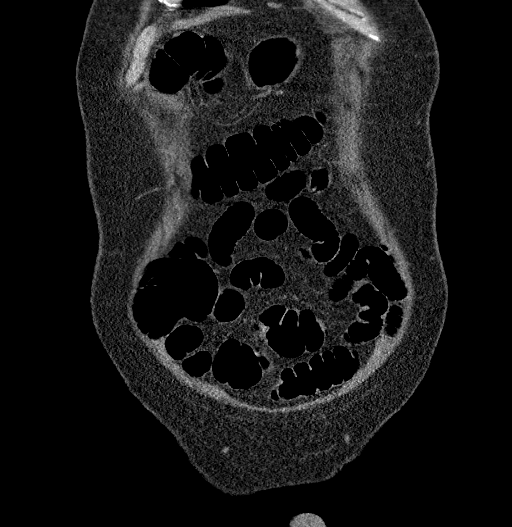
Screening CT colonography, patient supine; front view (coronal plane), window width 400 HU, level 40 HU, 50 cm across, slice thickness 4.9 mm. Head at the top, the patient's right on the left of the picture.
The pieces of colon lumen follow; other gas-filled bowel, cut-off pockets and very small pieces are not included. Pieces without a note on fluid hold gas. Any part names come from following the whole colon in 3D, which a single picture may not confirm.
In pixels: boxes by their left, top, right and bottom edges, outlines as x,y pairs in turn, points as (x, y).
10 separate pieces of colon lumen.
Loop of colon, on the patient's right, at (l=135, t=260, r=216, b=334): 5.3 cm wide. Loop of colon, on the patient's right, at outline (160,51,162,51,186,74,183,82,171,90,159,88,152,79,154,62,159,60,158,52): 2.7 cm wide. Loop of colon, on the patient's right, at outline (185,33,192,33,198,36,203,50,207,54,209,52,206,39,213,39,218,43,222,52,221,65,211,66,203,74,199,68,191,73,185,69,165,48,167,43): 2.9 cm wide. Loop of colon, on the patient's right, at (l=172, t=243, r=193, b=256): 1.1 cm wide. Loop of colon, on the patient's right, at (l=189, t=241, r=202, b=252): 0.8 cm wide. Loop of colon, across the midline, at outline (285,124,293,124,299,130,309,145,307,151,299,153,288,138,295,158,291,159,284,151,282,154,288,164,279,169,272,157,267,156,276,171,272,177,262,182,252,167,250,170,256,180,252,188,241,188,234,178,236,192,227,194,218,182,220,197,210,201,203,197,201,186,195,183,195,165,200,161,205,169,210,169,207,160,210,148,221,146,229,158,226,145,229,138,247,134,256,147,255,129,262,126,274,133,274,127,283,129): 2.7 cm wide. Loop of colon, near the midline, at (l=214, t=340, r=260, b=387): 3.4 cm wide. Loop of colon, on the patient's left, at outline (272,307,282,307,283,309,276,322,278,327,283,325,287,313,293,311,295,314,294,326,299,328,301,314,303,311,309,311,321,334,322,340,319,346,309,349,304,342,302,351,295,356,286,356,272,347,267,336,271,326,262,320,264,314): 2.9 cm wide. Loop of colon, on the patient's left, at outline (338,347,344,348,353,360,355,369,353,366,351,368,350,377,342,376,339,382,331,382,328,387,321,388,317,384,313,388,313,392,307,394,298,392,292,397,288,397,284,390,280,390,285,383,285,379,282,378,285,370,290,370,296,379,299,376,295,369,298,364,304,363,307,369,312,371,314,369,311,364,313,357,319,357,323,365,326,361,323,355,325,352,329,352,331,358,336,361,337,356,334,351): 2.2 cm wide. Loop of colon, on the patient's left, at outline (307,118,315,121,320,131,319,137,313,142,308,137,299,123,300,120): 1.4 cm wide.